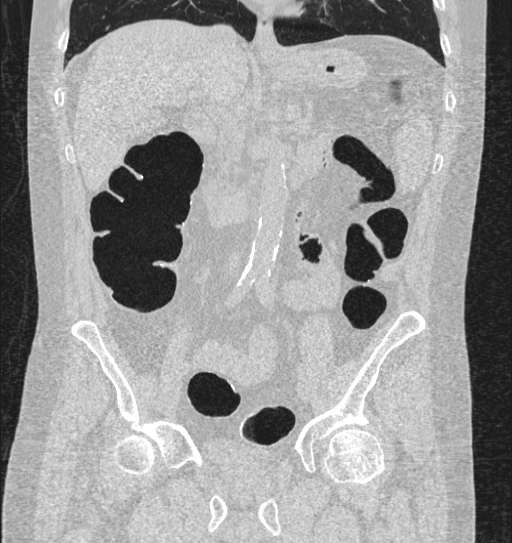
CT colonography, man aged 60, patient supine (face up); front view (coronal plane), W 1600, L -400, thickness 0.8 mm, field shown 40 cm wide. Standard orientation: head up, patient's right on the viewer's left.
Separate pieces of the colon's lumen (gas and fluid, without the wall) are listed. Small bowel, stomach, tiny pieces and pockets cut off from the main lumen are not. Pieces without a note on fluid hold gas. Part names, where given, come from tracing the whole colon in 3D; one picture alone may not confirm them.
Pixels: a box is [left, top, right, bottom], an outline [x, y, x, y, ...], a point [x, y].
The open lumen of the colon shows in 6 places.
Stretch from the right colic (hepatic) flexure to the upper cecum or lowest ascending colon, on the patient's right, at [90, 132, 202, 310]: 5.0 cm wide, gas, with bright residue at its wall. Sigmoid colon, on the patient's right, at [188, 373, 239, 415]: 3.1 cm wide. Sigmoid colon, near the midline, at [240, 407, 294, 444]: 2.5 cm wide, a trace of fluid. Sigmoid-descending junction, on the patient's left, at [343, 286, 385, 328]: 2.9 cm wide. Descending colon, on the patient's left, at [345, 224, 381, 281]: 2.4 cm wide. Descending colon, on the patient's left, at outline [388, 208, 399, 210, 407, 222, 400, 251, 396, 256, 392, 257, 386, 256, 383, 242, 367, 222, 375, 213]: 2.6 cm wide.